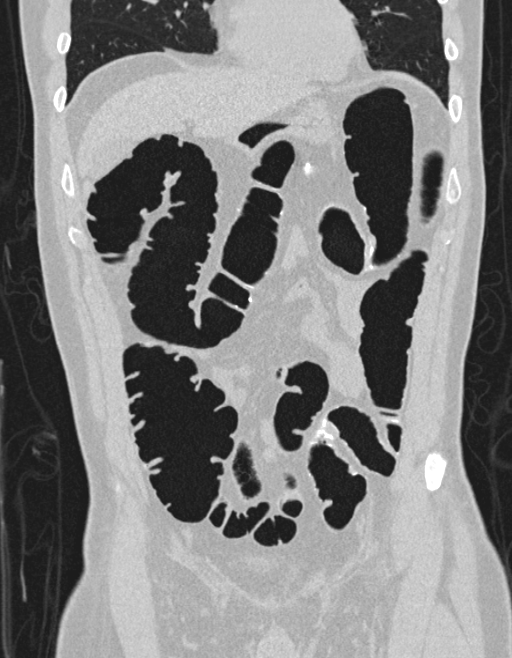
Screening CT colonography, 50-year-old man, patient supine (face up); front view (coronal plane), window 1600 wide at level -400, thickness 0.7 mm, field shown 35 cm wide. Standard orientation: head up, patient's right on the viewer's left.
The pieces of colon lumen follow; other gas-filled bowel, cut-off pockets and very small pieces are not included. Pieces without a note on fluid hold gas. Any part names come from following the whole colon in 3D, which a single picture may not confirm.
Boxes give (left top right bottom), outlines (x y x y ...) and points (x y), in pixels.
The open lumen of the colon shows in 13 places.
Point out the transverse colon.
Stretch from the transverse colon to the ascending colon, on the patient's right, outline (166 134 177 138 178 147 187 142 200 148 215 172 214 228 206 234 203 262 194 263 198 277 184 288 195 291 187 305 198 330 208 298 243 316 213 346 157 338 132 317 136 305 129 282 141 253 153 249 147 243 154 240 150 231 162 217 174 218 170 208 186 203 171 200 181 170 163 173 160 203 139 210 143 222 124 252 98 251 88 227 88 220 97 220 87 209 95 184 129 160 140 143), 3.8 cm wide; on the patient's right, outline (219 273 226 276 228 279 247 291 248 302 245 305 245 308 239 307 237 304 224 299 223 297 209 289 210 284), 1.4 cm wide; near the midline, outline (255 187 275 193 281 200 281 206 277 216 269 215 276 223 276 230 272 232 275 237 273 256 261 277 249 283 223 267 222 260 231 230 244 213 244 206 249 201 247 198), 3.3 cm wide; near the midline, (252 141 293 187), 2.0 cm wide, about 5% fluid, fluid at (255 179 270 187); on the patient's left, (319 209 363 273), 2.6 cm wide; on the patient's left, (343 89 412 263), 4.3 cm wide, gas-filled; some tagged residue lies along the wall.
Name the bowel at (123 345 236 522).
Cecum near the ascending colon, 4.9 cm wide.
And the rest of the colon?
Sigmoid colon, on the patient's left, outline (304 362 316 364 324 371 327 391 319 410 309 417 311 421 308 426 291 429 292 434 301 438 298 447 289 450 280 442 274 417 284 393 303 393 299 385 285 382 289 369), 2.4 cm wide.
Sigmoid colon, on the patient's left, outline (319 445 325 445 332 450 334 455 347 465 346 471 349 474 360 475 365 482 362 499 355 504 351 517 341 527 331 525 325 518 324 511 332 506 333 500 330 497 323 500 319 495 320 489 309 467 312 449), 2.3 cm wide.
Sigmoid colon near the descending colon, on the patient's left, outline (340 407 356 409 368 417 375 430 377 442 394 459 393 469 388 475 369 469 362 464 354 450 340 436 341 431 328 416), 2.1 cm wide.
Descending colon near the sigmoid colon, on the patient's left, outline (416 251 423 252 426 259 420 263 423 277 415 307 404 320 411 337 405 350 400 405 379 406 372 398 360 354 365 326 361 303 374 283 387 281), 3.3 cm wide.
Junction of the sigmoid and descending colon, on the patient's left, (388 424 400 450), 0.8 cm wide.
Descending colon, on the patient's left, (422 155 441 215), 1.2 cm wide.